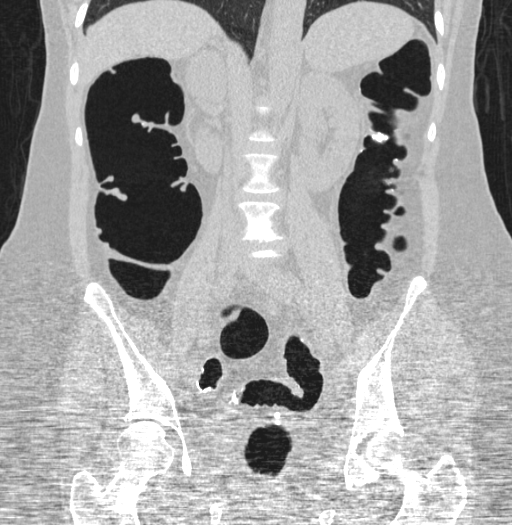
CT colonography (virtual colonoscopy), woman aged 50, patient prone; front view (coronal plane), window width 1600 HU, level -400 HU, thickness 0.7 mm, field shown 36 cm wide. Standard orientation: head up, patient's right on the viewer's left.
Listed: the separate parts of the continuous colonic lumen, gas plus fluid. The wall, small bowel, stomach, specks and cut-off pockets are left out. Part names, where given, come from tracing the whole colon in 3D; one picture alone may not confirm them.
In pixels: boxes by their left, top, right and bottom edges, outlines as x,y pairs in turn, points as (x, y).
8 separate pieces of colon lumen.
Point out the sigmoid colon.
On the patient's right, (l=199, t=359, r=221, b=387), 1.1 cm wide, gas-filled; some tagged residue lies along the wall; near the midline, (l=221, t=309, r=267, b=358), 2.6 cm wide, no fluid; sigmoid colon near the descending colon, on the patient's left, outline (291,337,298,338,311,357,319,362,316,371,321,376,322,383,316,401,310,408,299,410,276,402,256,402,252,406,242,402,246,385,259,380,281,384,288,388,294,397,301,400,303,398,304,388,289,375,285,357,286,344), 1.9 cm wide, gas-filled; some tagged residue lies along the wall.
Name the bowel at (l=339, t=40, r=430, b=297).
Descending colon near the left colic (splenic) flexure, 3.2 cm wide, under 5% fluid, contrast-tagged, about 810 HU, fluid at (l=367, t=134, r=388, b=144).
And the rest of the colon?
Stretch from the right colic (hepatic) flexure to the cecum, on the patient's right, (l=85, t=58, r=201, b=263), 5.3 cm wide, no fluid.
Cecum, on the patient's right, outline (109,260,131,263,155,271,167,271,168,277,156,295,147,299,136,297,128,294,113,275), 2.1 cm wide, gas only.
Rectum, near the midline, (l=245, t=426, r=290, b=474), 2.7 cm wide, gas, with bright residue at its wall.
Transverse colon, on the patient's left, (l=394, t=237, r=404, b=250), 0.7 cm wide, filled with gas.